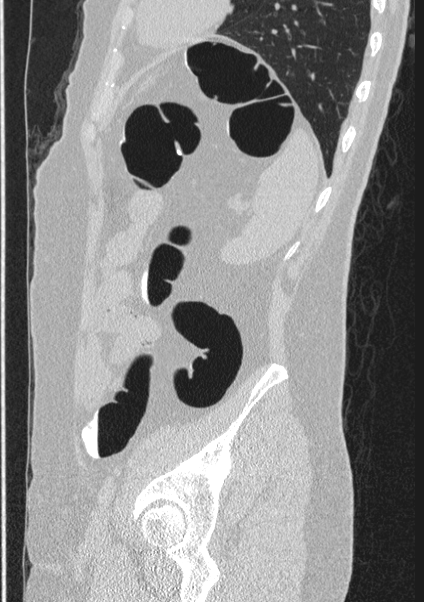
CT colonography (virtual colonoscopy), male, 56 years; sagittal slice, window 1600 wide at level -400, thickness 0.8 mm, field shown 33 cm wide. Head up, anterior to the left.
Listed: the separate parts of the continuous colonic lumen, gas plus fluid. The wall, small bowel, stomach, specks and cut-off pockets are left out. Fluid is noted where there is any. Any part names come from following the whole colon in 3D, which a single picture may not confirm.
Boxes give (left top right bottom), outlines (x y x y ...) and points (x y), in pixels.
Patient prone (face down): fluid settles along the front wall.
The plane lies 8 cm left of the midline. Colon lumen: 7 pieces.
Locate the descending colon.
Outline (161 245 168 245 179 251 182 264 172 280 167 277 162 279 170 285 170 291 160 303 154 305 150 301 146 301 142 295 142 280 145 273 149 271 155 250), 2.3 cm wide, 10% of it is fluid, contrast-tagged, about 600 HU, up to 6 mm deep, fluid at (142 272 149 301); (170 227 189 244), 1.3 cm wide; descending colon near the sigmoid colon, (173 302 241 406), 3.1 cm wide; descending colon running into the left colic (splenic) flexure, outline (205 42 213 46 221 43 252 54 256 60 252 70 255 72 260 65 267 70 269 80 264 88 275 81 283 92 236 102 220 101 216 94 208 96 202 90 198 76 184 62 184 52), 3.9 cm wide, a little fluid, tagged (230 HU), up to 4 mm deep, fluid at (184 52 188 66); (230 96 293 156), 4.1 cm wide.
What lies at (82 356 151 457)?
Sigmoid colon, 3.2 cm wide, fluid fills about 15%, contrast-tagged, about 740 HU, up to 14 mm deep, fluid at (82 415 99 457).
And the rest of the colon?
Transverse colon near the left colic (splenic) flexure, (122 102 199 186), 4.0 cm wide, gas, with bright residue at its wall.